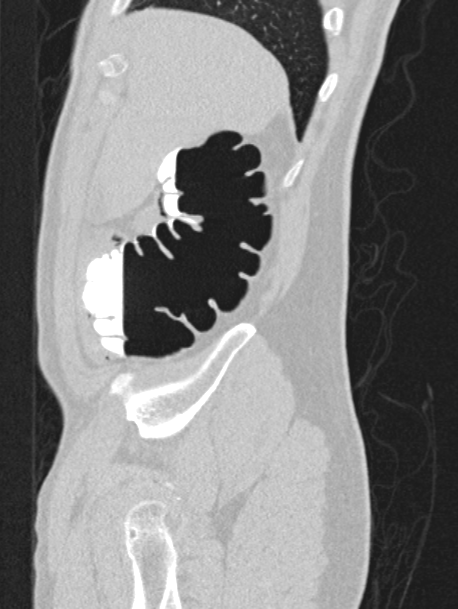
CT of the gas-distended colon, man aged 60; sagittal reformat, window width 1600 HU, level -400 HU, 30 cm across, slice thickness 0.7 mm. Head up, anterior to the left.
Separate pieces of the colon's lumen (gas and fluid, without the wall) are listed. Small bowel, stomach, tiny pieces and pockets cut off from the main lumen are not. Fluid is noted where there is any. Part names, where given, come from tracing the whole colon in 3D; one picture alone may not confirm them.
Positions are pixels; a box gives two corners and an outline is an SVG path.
Patient prone (face down): fluid settles along the anterior wall.
The plane lies 11 cm right of the midline. Colon lumen: one piece.
1. Stretch from the hepatic flexure to the cecum: outline M220 132L239 135L232 150L251 144L259 153L258 165L243 175H263V195L247 199L266 208L269 237L260 250L238 243L257 255V269L237 272L246 289L233 309L222 310L214 298L207 299L215 318L206 330H198L184 312L177 316L166 306L153 308L190 331L187 347L161 356L108 350L94 326L100 317L82 298L87 267L123 243L143 257L138 237H151L173 260L157 234L165 223L174 239H181L170 219L203 230L199 213L167 212L158 172L168 153L203 146Z; 4.8 cm wide; fluid fills about 20%, tagged bright, near 840 HU, up to 30 mm deep, fluid at x1=158 y1=149 x2=180 y2=213 and x1=82 y1=245 x2=127 y2=354.